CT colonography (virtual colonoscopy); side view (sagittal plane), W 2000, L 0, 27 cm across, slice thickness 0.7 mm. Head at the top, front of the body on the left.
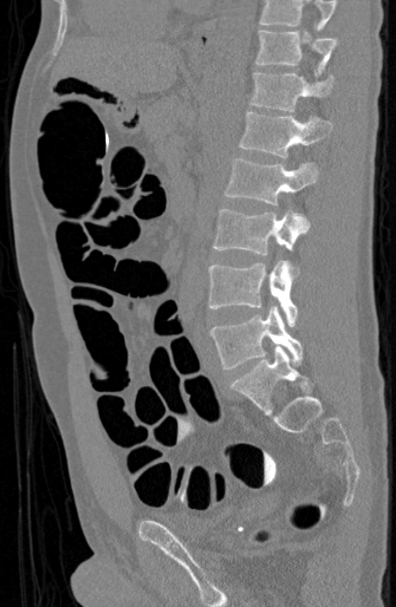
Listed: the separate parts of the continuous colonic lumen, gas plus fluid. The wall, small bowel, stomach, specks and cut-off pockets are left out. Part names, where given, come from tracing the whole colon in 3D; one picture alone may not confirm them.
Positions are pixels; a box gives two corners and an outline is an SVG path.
Patient supine (face up): fluid settles along the posterior wall.
The plane lies 1 cm left of the midline. Colon lumen: 7 pieces.
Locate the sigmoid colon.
Outline M143 446L156 450L161 454L145 463L136 470L131 471L128 465V456L133 450L142 448Z, 1.2 cm wide, gas only; x1=135 y1=463 x2=170 y2=506, 2.1 cm wide, no fluid; x1=188 y1=466 x2=209 y2=509, 1.5 cm wide, gas-filled; some tagged residue lies along the wall; x1=216 y1=474 x2=224 y2=500, 0.5 cm wide, gas-filled, no fluid; sigmoid colon near the rectum, x1=227 y1=444 x2=275 y2=487, 2.5 cm wide, 25% of it is fluid, tagged bright, near 930 HU, up to 9 mm deep, fluid at x1=262 y1=452 x2=275 y2=486.
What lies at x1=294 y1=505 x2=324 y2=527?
Rectum, 1.3 cm wide, 10% of it is fluid, tagged bright, near 530 HU, up to 5 mm deep, fluid at x1=318 y1=507 x2=324 y2=516.
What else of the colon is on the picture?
Transverse colon, x1=38 y1=102 x2=104 y2=217, 4.1 cm wide, gas-filled; some tagged residue lies along the wall.